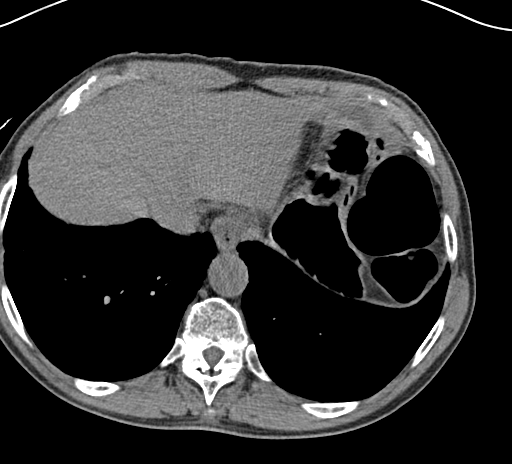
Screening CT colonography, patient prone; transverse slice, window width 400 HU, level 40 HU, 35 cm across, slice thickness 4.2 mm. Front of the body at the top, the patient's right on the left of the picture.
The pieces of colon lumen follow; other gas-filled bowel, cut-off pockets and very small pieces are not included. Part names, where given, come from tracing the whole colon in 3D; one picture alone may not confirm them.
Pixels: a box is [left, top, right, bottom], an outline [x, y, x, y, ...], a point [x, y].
Height: about 18 cm above the top of the iliac crests. The open lumen of the colon shows in 2 places.
1. Left colic (splenic) flexure running into the transverse colon, on the patient's left: [348, 157, 438, 254]; 4.4 cm wide; gas-filled, no fluid.
2. Descending colon near the left colic (splenic) flexure, on the patient's left: outline [420, 251, 427, 251, 432, 255, 435, 261, 435, 270, 423, 282, 416, 295, 407, 300, 400, 300, 375, 275, 374, 265, 378, 262, 380, 266, 389, 258, 403, 257, 414, 266]; 2.4 cm wide; no fluid.